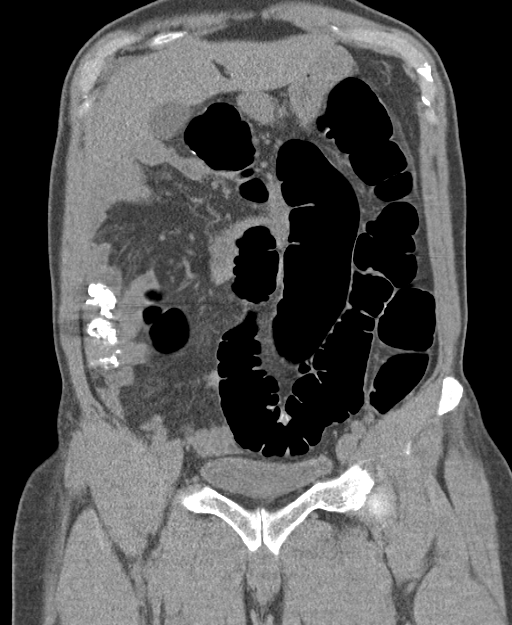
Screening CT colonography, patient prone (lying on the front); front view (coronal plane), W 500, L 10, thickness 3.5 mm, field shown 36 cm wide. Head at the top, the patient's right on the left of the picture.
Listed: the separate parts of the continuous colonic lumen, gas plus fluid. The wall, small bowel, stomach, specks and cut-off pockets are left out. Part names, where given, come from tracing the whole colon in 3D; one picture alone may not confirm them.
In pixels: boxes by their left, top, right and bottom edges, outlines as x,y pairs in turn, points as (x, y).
The open lumen of the colon shows in 14 places.
| Part | Side | Place | Width | Content |
| --- | --- | --- | --- | --- |
| cecum near the ascending colon | on the patient's right | outline (88,285,104,285,112,291,115,298,112,309,119,313,113,318,122,327,128,329,124,332,121,341,110,344,106,348,108,352,103,356,106,359,115,359,116,362,92,363,89,361,88,346,91,340,86,329,92,322,90,319,101,319,104,316,97,311,101,305,85,303,87,299,94,297,87,292) | 2.0 cm | fluid-filled, almost no gas, tagged bright, near 470 HU |
| cecum | on the patient's right | (l=146, t=309, r=158, b=320) | 0.7 cm | gas-filled, no fluid |
| cecum | on the patient's right | (l=152, t=310, r=184, b=350) | 2.1 cm | filled with gas |
| transverse colon | near the midline | (l=185, t=104, r=253, b=169) | 3.5 cm | no fluid |
| transverse colon | on the patient's left | outline (348,311,373,322,371,329,358,328,371,336,357,410,346,409,345,418,324,425,313,444,301,435,302,452,292,452,287,443,282,453,265,454,266,441,259,449,238,442,220,393,221,381,230,377,220,375,218,358,220,344,231,341,223,338,227,332,247,322,253,327,257,352,251,356,258,363,250,370,274,381,268,394,277,400,264,409,277,408,275,424,288,427,289,397,304,403,294,385,308,375,323,384,318,372,328,370,317,368,315,357,326,350) | 3.2 cm | gas only |
| transverse colon | near the midline | (l=234, t=228, r=277, b=301) | 2.7 cm | filled with gas |
| transverse colon | near the midline | (l=243, t=181, r=266, b=201) | 1.3 cm | gas only |
| sigmoid colon | on the patient's left | (l=275, t=141, r=357, b=359) | 4.5 cm | no fluid |
| left colic (splenic) flexure running into the transverse colon | on the patient's left | outline (346,80,360,81,373,93,390,124,387,140,403,157,402,169,375,183,360,177,353,166,352,154,340,147,335,137,329,136,333,130,323,120,332,92) | 3.9 cm | gas-filled, no fluid |
| transverse colon | on the patient's left | (l=351, t=274, r=391, b=314) | 2.1 cm | no fluid |
| transverse colon | on the patient's left | (l=354, t=203, r=416, b=286) | 2.4 cm | gas-filled, no fluid |
| sigmoid-descending junction | on the patient's left | outline (403,355,426,357,422,375,397,401,381,411,371,402,371,394,376,394,378,391,375,380,385,364,395,357) | 2.5 cm | gas only |
| transverse colon near the left colic (splenic) flexure | on the patient's left | (l=376, t=173, r=409, b=199) | 1.4 cm | gas-filled, no fluid |
| sigmoid colon | on the patient's left | (l=379, t=289, r=433, b=348) | 3.5 cm | no fluid |